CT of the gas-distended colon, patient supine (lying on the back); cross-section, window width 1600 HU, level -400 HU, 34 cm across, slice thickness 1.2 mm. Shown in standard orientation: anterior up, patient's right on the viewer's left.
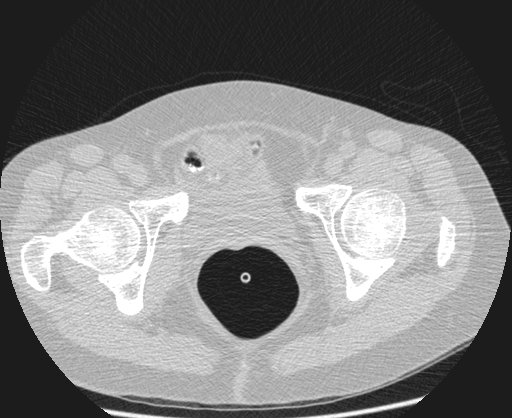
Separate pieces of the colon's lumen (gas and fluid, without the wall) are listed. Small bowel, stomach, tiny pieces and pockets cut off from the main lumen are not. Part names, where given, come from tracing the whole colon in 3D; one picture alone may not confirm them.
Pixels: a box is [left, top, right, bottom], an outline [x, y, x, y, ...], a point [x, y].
Height: about 15 cm below the iliac crests. The open lumen of the colon shows in one place.
1. Rectum, near the midline: [198, 247, 298, 337]; 5.6 cm wide; no fluid.